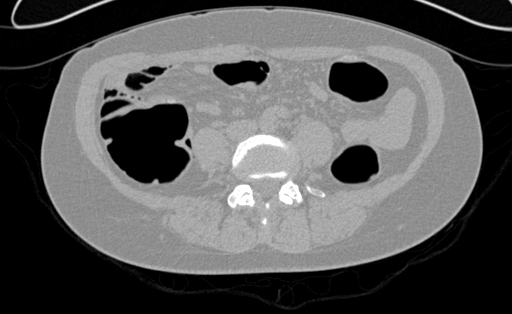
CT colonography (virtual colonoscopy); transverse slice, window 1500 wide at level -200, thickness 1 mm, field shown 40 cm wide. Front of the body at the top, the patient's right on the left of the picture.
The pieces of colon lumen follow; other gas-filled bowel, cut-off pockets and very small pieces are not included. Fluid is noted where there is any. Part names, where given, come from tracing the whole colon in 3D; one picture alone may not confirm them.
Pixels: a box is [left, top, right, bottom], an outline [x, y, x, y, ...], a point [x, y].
Position: prone (face down), as the fluid layers on the front side.
The slice lies about 1 cm above the top of the iliac crests. Colon lumen: 5 pieces.
| Part | Side | Place | Width | Content |
| --- | --- | --- | --- | --- |
| cecum | on the patient's right | outline [114, 84, 125, 88, 130, 93, 135, 94, 138, 98, 138, 103, 133, 108, 128, 108, 122, 105, 102, 116, 101, 111, 106, 103, 104, 101, 104, 91, 110, 85] | 1.8 cm | part gas, part fluid |
| cecum | on the patient's right | [101, 96, 188, 182] | 4.8 cm | fluid fills about 5%, not tagged, about 40 HU, fluid at [146, 96, 180, 109] |
| transverse colon | near the midline | [214, 61, 268, 84] | 1.5 cm | gas |
| transverse colon | on the patient's left | [329, 63, 387, 101] | 2.9 cm | gas |
| descending colon | on the patient's left | [331, 146, 377, 182] | 2.7 cm | gas |